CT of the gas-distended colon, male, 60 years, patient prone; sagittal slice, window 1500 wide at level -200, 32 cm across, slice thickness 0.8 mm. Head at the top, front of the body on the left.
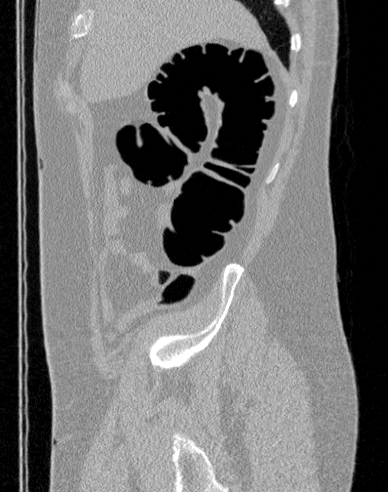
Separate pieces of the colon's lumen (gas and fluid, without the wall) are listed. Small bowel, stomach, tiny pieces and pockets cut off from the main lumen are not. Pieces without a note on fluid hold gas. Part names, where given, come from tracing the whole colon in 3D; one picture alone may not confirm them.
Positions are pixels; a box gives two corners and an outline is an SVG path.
The plane lies 11 cm right of the midline. Colon lumen: 4 pieces.
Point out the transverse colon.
Outline M146 123L154 128L167 144H174L186 157L180 175L174 179L169 174L166 177L168 181L159 185L152 184L149 179L145 183L137 179L117 146L118 132L125 126H132L135 130V144L140 148L144 143L140 127Z, 3.2 cm wide; stretch from the transverse colon to the ascending colon, outline M207 44L225 47L228 56L242 49L240 63L246 51L258 53L267 71L253 82L268 76L272 82V94L263 98L273 102V112L260 119L265 129L252 164L212 156L225 102L208 86L196 92L206 128L196 151L160 124L164 110L152 109L148 87L162 83L159 74L168 77L163 64H174L176 54L184 60L181 51L190 47L199 46L205 55Z, 3.5 cm wide.
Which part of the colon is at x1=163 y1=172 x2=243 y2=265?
Cecum, 4.2 cm wide.
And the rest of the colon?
Cecum-ascending junction, outline M206 163H210L216 166L238 172L239 174L248 177L249 182L245 186L236 183L220 175L216 171L206 167L204 165Z, 0.8 cm wide.